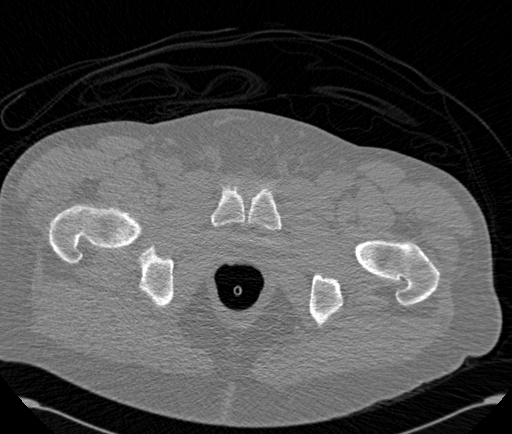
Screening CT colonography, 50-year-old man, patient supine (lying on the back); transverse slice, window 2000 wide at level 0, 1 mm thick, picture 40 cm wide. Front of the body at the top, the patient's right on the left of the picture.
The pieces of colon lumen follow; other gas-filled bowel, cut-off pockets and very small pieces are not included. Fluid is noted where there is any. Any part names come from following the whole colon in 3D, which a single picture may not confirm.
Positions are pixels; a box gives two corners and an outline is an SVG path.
The slice lies about 17 cm below the iliac crests. One piece of colon lumen.
1. Rectum, near the midline: x1=215 y1=265 x2=263 y2=308; 3.2 cm wide.